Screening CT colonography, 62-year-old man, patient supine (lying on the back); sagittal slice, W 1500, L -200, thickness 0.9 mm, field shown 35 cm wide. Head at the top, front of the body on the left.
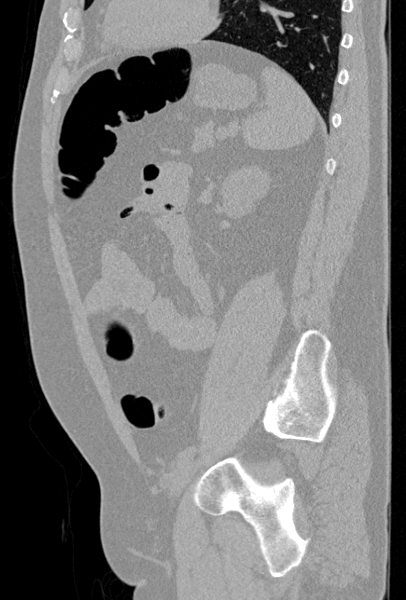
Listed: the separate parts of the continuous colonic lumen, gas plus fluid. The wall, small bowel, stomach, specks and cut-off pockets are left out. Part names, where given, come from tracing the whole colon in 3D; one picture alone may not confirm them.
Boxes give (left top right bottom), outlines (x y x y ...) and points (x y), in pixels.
The plane lies 7 cm left of the midline. 3 separate pieces of colon lumen.
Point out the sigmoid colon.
(121 395 153 427), 2.3 cm wide, gas-filled, no fluid.
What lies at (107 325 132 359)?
Junction of the sigmoid and descending colon, 2.0 cm wide, filled with gas.
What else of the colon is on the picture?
Left colic (splenic) flexure running into the transverse colon, outline (176 48 188 53 190 63 183 94 178 99 175 96 175 101 166 99 156 111 145 109 139 119 131 121 122 109 118 110 119 124 103 125 104 130 115 136 113 151 102 157 102 165 80 195 68 196 64 189 70 188 62 182 63 178 80 180 60 169 60 138 64 118 79 89 92 75 106 70 120 80 118 69 130 58 145 57 154 65 155 53), 4.0 cm wide, gas-filled, no fluid.